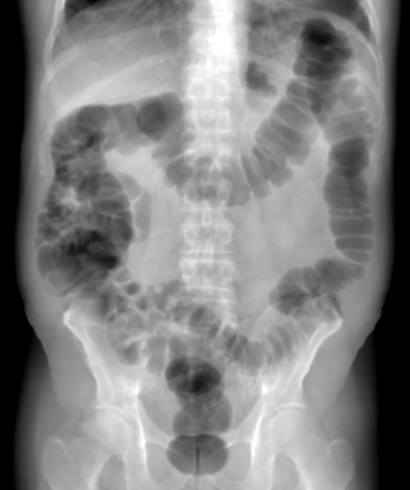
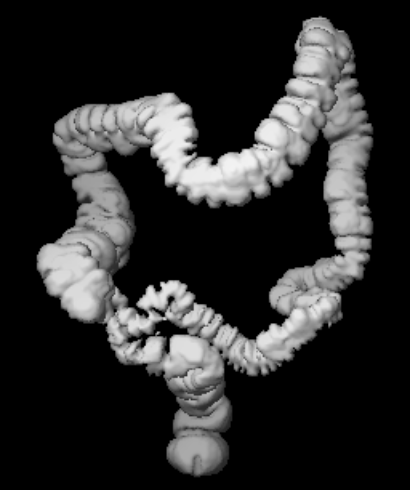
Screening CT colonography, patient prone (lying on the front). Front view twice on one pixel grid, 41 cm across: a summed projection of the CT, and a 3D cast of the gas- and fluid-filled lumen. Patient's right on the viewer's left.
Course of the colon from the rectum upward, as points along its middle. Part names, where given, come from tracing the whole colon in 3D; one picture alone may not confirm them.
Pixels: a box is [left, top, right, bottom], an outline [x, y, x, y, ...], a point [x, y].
Rectum: [196, 466] to [195, 436] to [217, 413] to [211, 399].
Rectosigmoid region: [211, 399] to [204, 380] to [179, 374].
Sigmoid colon: [179, 374] to [203, 375] to [198, 351] to [163, 363] to [127, 355] to [122, 323] to [151, 314] to [174, 290] to [184, 317] to [215, 335] to [246, 359] to [275, 349] to [300, 322] to [325, 308].
Junction of the sigmoid and descending colon: [325, 308] to [320, 302] to [289, 302] to [288, 293].
Descending colon: [288, 293] to [318, 278] to [348, 267] to [352, 231] to [346, 194] to [348, 162] to [351, 130] to [333, 100] to [328, 62] to [323, 52].
Splenic flexure: [323, 52] to [320, 40] to [321, 65].
Transverse colon: [321, 65] to [308, 102] to [289, 134] to [268, 164] to [233, 183] to [195, 180] to [172, 151] to [165, 118] to [142, 120] to [111, 124].
Right colic (hepatic) flexure: [111, 124] to [82, 122] to [77, 143].
Ascending colon: [77, 143] to [91, 180] to [108, 214] to [104, 246] to [81, 261].
Cecum-ascending junction: [81, 261] to [65, 279].
Cecum: [65, 279] to [76, 306].
Length along the centre, lowest rectum to cecum: 188 cm. Gas 2,070 mL, fluid 150 mL. Widest in the ascending colon, 4.5 cm. The splenic flexure is 26 cm and the hepatic flexure 17 cm above the top of the iliac crests.